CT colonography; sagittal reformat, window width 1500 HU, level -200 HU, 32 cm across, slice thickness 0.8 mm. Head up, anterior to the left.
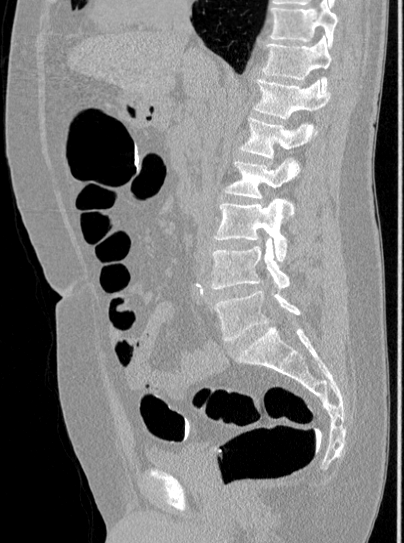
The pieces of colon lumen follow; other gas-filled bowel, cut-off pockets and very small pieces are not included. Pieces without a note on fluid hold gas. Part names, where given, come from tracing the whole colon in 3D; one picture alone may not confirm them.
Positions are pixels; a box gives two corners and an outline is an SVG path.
The fluid lies against the posterior wall of the bowel, so the patient is supine.
The plane lies 2 cm right of the midline. 5 separate pieces of colon lumen.
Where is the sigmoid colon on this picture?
Outline M150 394L169 406V410L187 419V423L183 424V436L180 441L163 439L148 428L140 408L144 396Z, 2.3 cm wide, gas, with bright residue at its wall; outline M204 388L209 390V396L216 390H224L229 394L234 392L249 396L259 417L254 421L240 425L232 421L226 422L221 416L217 419L208 416L206 413L208 395L199 407L193 403L197 392Z, 2.3 cm wide.
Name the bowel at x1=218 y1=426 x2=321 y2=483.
Rectum, 3.9 cm wide, 5% of it is fluid, tagged (810 HU), up to 7 mm deep, fluid at x1=313 y1=429 x2=321 y2=454.
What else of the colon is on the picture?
Transverse colon, x1=67 y1=109 x2=138 y2=185, 5.0 cm wide, a little fluid, contrast-tagged, about 1480 HU, up to 4 mm deep, fluid at x1=134 y1=149 x2=138 y2=166.
Rectum near the sigmoid colon, outline M276 387L288 391L302 400L312 415L311 419L303 423L292 420L285 415L278 417L271 416L266 410L264 398L269 389Z, 2.1 cm wide.